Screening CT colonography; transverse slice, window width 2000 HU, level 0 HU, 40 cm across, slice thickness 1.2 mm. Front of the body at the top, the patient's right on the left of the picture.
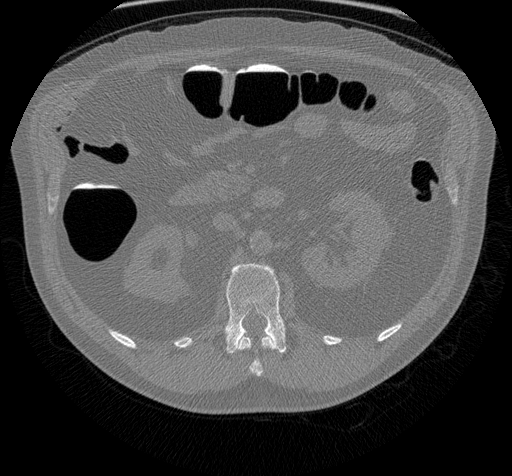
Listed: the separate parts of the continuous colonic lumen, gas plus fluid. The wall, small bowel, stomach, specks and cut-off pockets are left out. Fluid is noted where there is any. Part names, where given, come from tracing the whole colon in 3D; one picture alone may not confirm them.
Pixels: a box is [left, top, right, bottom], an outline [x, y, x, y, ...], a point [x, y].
Patient prone (lying on the front): fluid settles along the anterior wall.
The slice lies about 11 cm above the top of the iliac crests. Colon lumen: 7 pieces.
Ascending colon near the hepatic flexure, on the patient's right, at [64, 183, 136, 260]: 5.1 cm wide, fluid fills about 5%, tagged (830 HU), up to 6 mm deep, fluid at [74, 183, 118, 190]. Transverse colon, on the patient's right, at [183, 65, 225, 117]: 2.8 cm wide, about 15% fluid, tagged (890 HU), up to 9 mm deep, fluid at [187, 65, 225, 75]. Transverse colon, near the midline, at [230, 64, 298, 125]: 4.1 cm wide, 10% of it is fluid, tagged bright, near 980 HU, up to 9 mm deep, fluid at [236, 64, 285, 75]. Transverse colon, on the patient's left, at [301, 73, 337, 103]: 1.6 cm wide. Transverse colon, on the patient's left, at [339, 82, 365, 109]: 1.8 cm wide. Transverse colon, on the patient's left, at [365, 95, 375, 108]: 0.7 cm wide. Descending colon, on the patient's left, at outline [418, 161, 424, 161, 425, 163, 427, 162, 437, 178, 437, 181, 433, 178, 428, 180, 428, 190, 430, 195, 429, 199, 427, 200, 417, 198, 417, 195, 420, 194, 424, 196, 426, 193, 424, 189, 422, 193, 412, 183, 412, 170, 416, 162]: 1.5 cm wide.
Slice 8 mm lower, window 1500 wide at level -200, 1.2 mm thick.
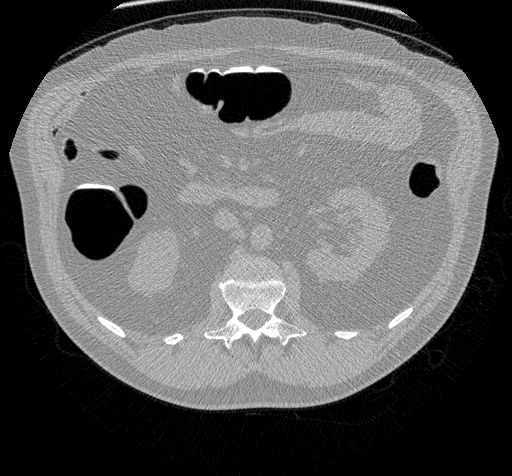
The open lumen of the colon shows in 4 places.
Ascending colon, on the patient's right, at [66, 184, 132, 259]: 4.4 cm wide, fluid fills about 5%, contrast-tagged, about 810 HU, up to 6 mm deep, fluid at [78, 184, 112, 191]. Ascending colon, on the patient's right, at outline [129, 185, 138, 187, 146, 196, 145, 209, 139, 217, 134, 215, 126, 197, 120, 189]: 1.5 cm wide. Transverse colon, near the midline, at [186, 67, 290, 122]: 3.9 cm wide, 10% of it is fluid, contrast-tagged, about 710 HU, up to 8 mm deep, fluid at [193, 67, 279, 76]. Descending colon, on the patient's left, at [410, 163, 438, 196]: 2.0 cm wide.
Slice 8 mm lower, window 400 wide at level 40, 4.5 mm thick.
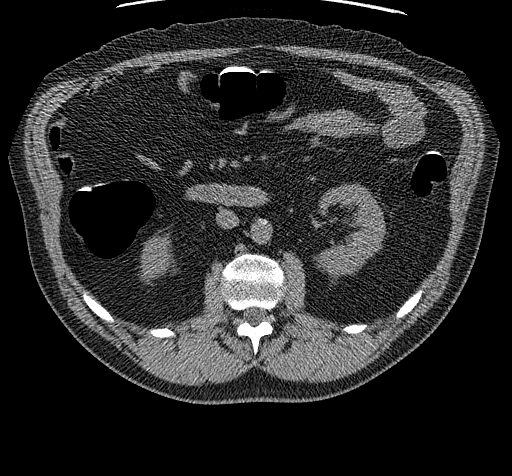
The open lumen of the colon shows in 4 places.
Ascending colon, on the patient's right, at [70, 181, 153, 257]: 4.3 cm wide, under 5% fluid, tagged bright, near 670 HU, up to 4 mm deep, fluid at [80, 187, 89, 191]. Transverse colon, near the midline, at outline [231, 67, 246, 68, 253, 72, 255, 96, 258, 95, 259, 76, 262, 71, 268, 71, 278, 78, 283, 86, 280, 99, 265, 108, 258, 107, 233, 117, 224, 117, 220, 112, 221, 103, 203, 93, 202, 83, 205, 77, 215, 76, 216, 88, 220, 91, 223, 84, 222, 71]: 2.7 cm wide, fluid fills about 5%, tagged bright, near 880 HU, up to 6 mm deep, fluid at [222, 67, 253, 74]. Descending colon, on the patient's left, at [413, 176, 428, 193]: 0.9 cm wide. Descending colon, on the patient's left, at [417, 155, 444, 178]: 1.7 cm wide, gas-filled; some tagged residue lies along the wall.